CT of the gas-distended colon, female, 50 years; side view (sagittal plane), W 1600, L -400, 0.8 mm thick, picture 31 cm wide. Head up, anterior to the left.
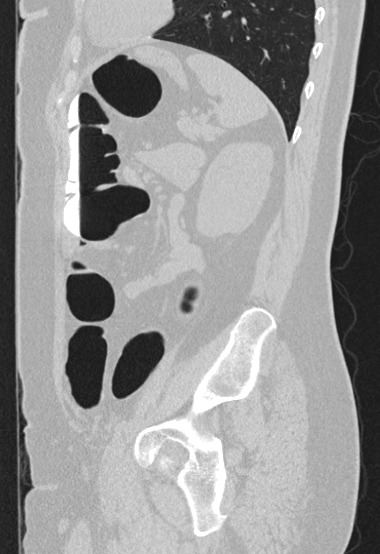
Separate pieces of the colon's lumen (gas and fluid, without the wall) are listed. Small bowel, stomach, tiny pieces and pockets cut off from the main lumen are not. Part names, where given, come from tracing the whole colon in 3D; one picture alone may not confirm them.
Boxes give (left top right bottom), outlines (x y x y ...) and points (x y), in pixels.
Patient prone: fluid settles along the front wall.
The plane lies 7 cm left of the midline. Colon lumen: 5 pieces.
Transverse colon at outline (83 93 95 99 107 119 105 123 87 126 100 129 114 140 115 150 103 156 116 155 119 161 108 172 116 180 100 183 93 190 130 186 143 190 149 200 145 211 121 221 102 239 77 236 64 222 66 198 74 194 65 190 71 150 68 113 73 100): 4.1 cm wide, about 25% fluid, tagged (790 HU), up to 15 mm deep, fluid at (64 96 81 236). Sigmoid colon at (66 326 106 408): 3.1 cm wide, no fluid. Sigmoid colon at (67 274 113 321): 3.7 cm wide, filled with gas. Left colic (splenic) flexure running into the transverse colon at (93 56 160 116): 4.2 cm wide, gas-filled, no fluid. Sigmoid colon near the descending colon at outline (152 333 157 333 161 337 163 352 160 359 136 389 123 397 117 397 112 389 113 376 124 347 134 337): 2.9 cm wide, filled with gas.